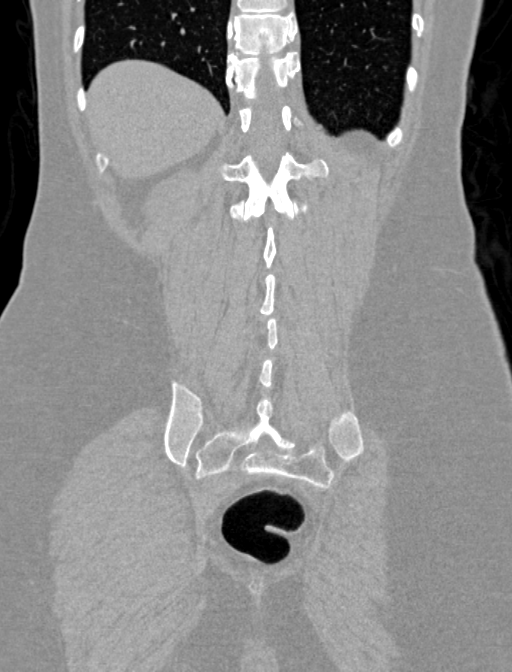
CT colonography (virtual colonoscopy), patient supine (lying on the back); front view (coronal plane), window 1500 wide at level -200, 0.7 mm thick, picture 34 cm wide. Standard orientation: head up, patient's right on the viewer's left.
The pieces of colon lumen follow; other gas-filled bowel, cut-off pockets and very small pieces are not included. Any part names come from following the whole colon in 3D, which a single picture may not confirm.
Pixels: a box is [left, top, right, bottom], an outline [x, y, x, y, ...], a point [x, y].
The open lumen of the colon shows in one place.
| Part | Side | Place | Width | Content |
| --- | --- | --- | --- | --- |
| rectum near the sigmoid colon | near the midline | [222, 493, 303, 562] | 2.7 cm | almost all gas |